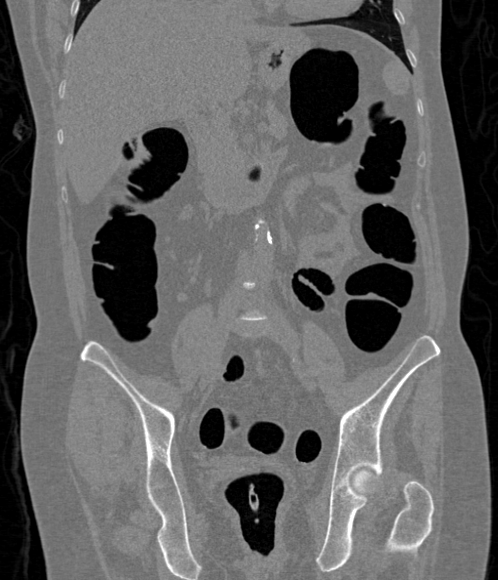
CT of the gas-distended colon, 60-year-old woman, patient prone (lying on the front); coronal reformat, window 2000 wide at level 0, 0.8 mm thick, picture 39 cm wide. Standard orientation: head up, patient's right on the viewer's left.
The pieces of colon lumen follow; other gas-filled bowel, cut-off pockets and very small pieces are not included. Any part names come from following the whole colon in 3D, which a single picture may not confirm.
Positions are pixels; a box gives two corners and an outline is an SVG path.
12 separate pieces of colon lumen.
1. Ascending colon near the cecum, on the patient's right: x1=92 y1=206 x2=156 y2=340; 4.1 cm wide; filled with gas.
2. Right colic (hepatic) flexure, on the patient's right: x1=124 y1=143 x2=132 y2=158; 0.6 cm wide; filled with gas.
3. Transverse colon running into the right colic (hepatic) flexure, on the patient's right: outline M158 128L174 129L181 134L187 149V159L184 169L176 173L179 177L168 189L158 197L145 201L128 188L130 185L140 192L144 190L139 184L132 182L129 176L151 160L153 156L145 146L143 135Z; 2.8 cm wide; gas only.
4. Sigmoid colon, on the patient's right: x1=200 y1=409 x2=223 y2=448; 1.8 cm wide; gas only.
5. Rectum, near the midline: outline M261 473L275 475L282 482L283 488L275 508L273 546L266 554L251 548L243 535L240 514L226 497V490L231 483Z; 3.4 cm wide; gas-filled, no fluid.
6. Sigmoid colon, near the midline: x1=248 y1=422 x2=282 y2=453; 2.3 cm wide; gas-filled, no fluid.
7. Descending colon running into the left colic (splenic) flexure, on the patient's left: x1=290 y1=49 x2=357 y2=141; 5.1 cm wide; filled with gas.
8. Sigmoid colon, on the patient's left: x1=296 y1=430 x2=320 y2=461; 1.8 cm wide; gas only.
9. Descending colon, on the patient's left: outline M379 263L390 264L411 276L410 294L405 304L399 306L373 291L364 294L347 292L346 282L350 276L367 266Z; 2.5 cm wide; gas-filled, no fluid.
10. Junction of the sigmoid and descending colon, on the patient's left: x1=346 y1=300 x2=400 y2=350; 3.7 cm wide; filled with gas.
11. Transverse colon near the left colic (splenic) flexure, on the patient's left: outline M379 102L382 105L375 115L381 120L392 118L389 124L401 121L405 139L400 157L395 160L399 165L398 173L396 176H389L393 180L392 188L383 193H374L359 186L356 173L365 168L360 162L368 138L377 134L373 131L374 123L369 116L372 107Z; 2.6 cm wide; gas only.
12. Descending colon, on the patient's left: x1=363 y1=204 x2=414 y2=262; 3.5 cm wide; gas only.